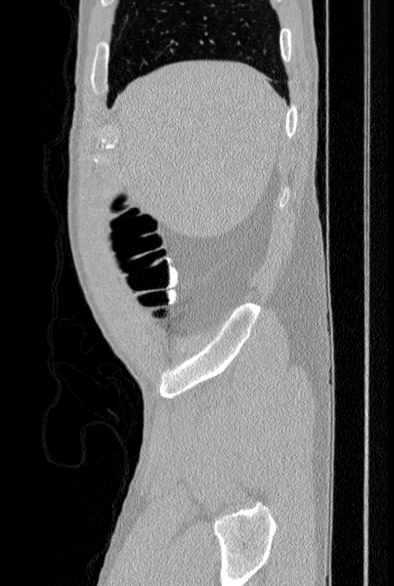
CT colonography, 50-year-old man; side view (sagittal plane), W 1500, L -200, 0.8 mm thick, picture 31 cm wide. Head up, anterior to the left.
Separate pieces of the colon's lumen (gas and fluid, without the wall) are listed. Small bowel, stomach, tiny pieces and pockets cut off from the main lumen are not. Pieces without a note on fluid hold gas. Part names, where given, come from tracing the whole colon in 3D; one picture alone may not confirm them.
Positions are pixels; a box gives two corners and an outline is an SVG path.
The fluid lies against the posterior wall of the bowel, so the patient is supine (face up).
The plane lies 13 cm right of the midline. Colon lumen: 3 pieces.
1. Colon: outline M134 208L138 211L136 216L146 214L156 221L155 230L142 233L139 237L156 234L161 243L153 249L130 256L129 260L164 250L165 254L148 266L160 264L167 259L165 256L169 258L165 263L177 274L176 283L172 287L136 290L128 283L129 274L120 266L113 249L111 222Z; 2.3 cm wide; 5% of it is fluid, tagged bright, near 820 HU, up to 9 mm deep, fluid at x1=166 y1=266 x2=177 y2=287.
2. Colon: x1=112 y1=197 x2=124 y2=210; 0.7 cm wide.
3. Colon: x1=138 y1=291 x2=175 y2=305; 1.0 cm wide; about 25% fluid, contrast-tagged, about 750 HU, up to 9 mm deep, fluid at x1=165 y1=291 x2=175 y2=302.